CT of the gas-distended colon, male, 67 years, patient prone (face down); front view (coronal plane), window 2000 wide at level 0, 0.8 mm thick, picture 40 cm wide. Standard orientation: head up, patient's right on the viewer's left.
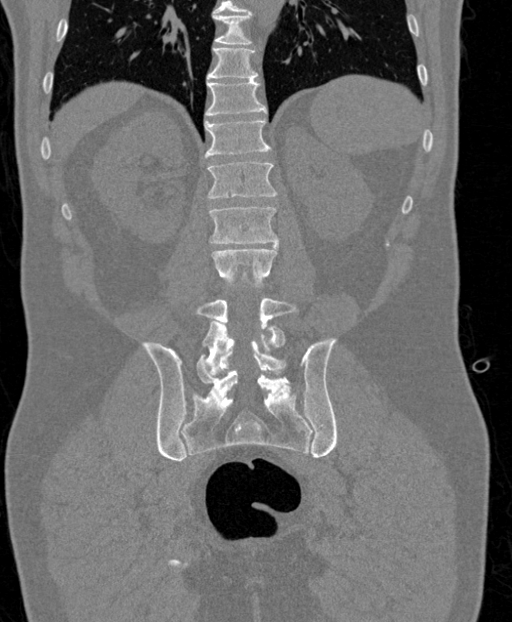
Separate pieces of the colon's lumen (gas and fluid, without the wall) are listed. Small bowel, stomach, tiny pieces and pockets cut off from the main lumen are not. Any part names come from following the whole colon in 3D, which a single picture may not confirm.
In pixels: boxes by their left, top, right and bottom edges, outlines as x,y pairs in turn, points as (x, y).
Colon lumen: one piece.
1. Rectum, near the midline: (l=206, t=459, r=300, b=539); 3.8 cm wide; gas only.